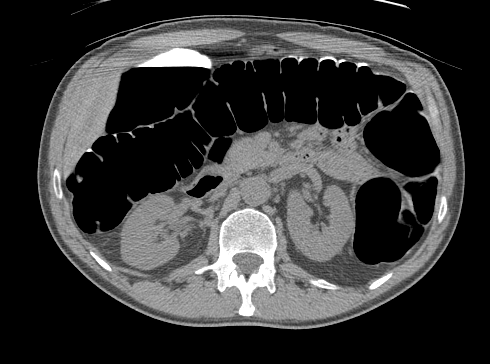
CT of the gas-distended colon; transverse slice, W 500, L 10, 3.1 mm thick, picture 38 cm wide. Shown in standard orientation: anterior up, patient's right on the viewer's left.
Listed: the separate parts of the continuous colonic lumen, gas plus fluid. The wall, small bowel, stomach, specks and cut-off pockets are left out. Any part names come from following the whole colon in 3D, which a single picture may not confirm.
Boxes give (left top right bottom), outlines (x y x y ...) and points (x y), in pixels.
Patient prone (lying on the front): fluid settles along the anterior wall.
Height: about 10 cm above the top of the iliac crests. 6 separate pieces of colon lumen.
| Part | Side | Place | Width | Content |
| --- | --- | --- | --- | --- |
| colon | on the patient's right | outline (187 113 208 137 200 142 202 151 187 138 201 156 200 164 195 166 186 154 191 170 183 176 172 159 179 178 175 176 170 187 148 190 138 199 126 189 128 208 116 224 103 229 102 220 93 218 93 231 84 230 75 218 75 194 67 183 71 178 78 186 84 181 86 175 77 170 84 155 91 153 102 164 104 155 93 148 100 138 111 136 118 144 118 136 127 134 134 140 134 131 153 130 156 125) | 4.2 cm | gas-filled, no fluid |
| colon | on the patient's right | outline (174 49 196 52 208 61 206 74 188 102 180 108 174 105 171 113 160 119 108 131 124 75 131 67) | 4.4 cm | 20% of it is fluid, tagged bright, near 890 HU, up to 16 mm deep, fluid at (130 49 208 69) |
| colon | across the midline | outline (323 57 353 64 355 74 364 64 374 76 402 84 403 91 384 103 376 85 375 106 363 113 356 100 359 120 349 124 341 113 338 126 320 121 317 95 312 122 286 119 284 89 277 121 270 119 265 92 259 92 266 122 255 130 238 125 227 99 231 133 212 135 196 115 194 105 207 85 220 85 214 76 222 66 241 62 245 72 249 63 256 73 254 62 277 61 282 75 286 59 297 67 315 60 318 73) | 3.4 cm | under 5% fluid, tagged bright, near 320 HU, up to 5 mm deep, fluid at (334 59 345 65) |
| colon | on the patient's left | (354 179 407 262) | 3.3 cm | gas-filled, no fluid |
| colon | on the patient's left | outline (409 94 415 96 420 107 413 105 402 108 408 115 425 120 438 151 431 165 413 172 385 163 370 149 364 136 366 127 377 115 383 112 391 114) | 4.2 cm | gas only |
| colon | on the patient's left | (411 226 421 243) | 0.5 cm | no fluid |